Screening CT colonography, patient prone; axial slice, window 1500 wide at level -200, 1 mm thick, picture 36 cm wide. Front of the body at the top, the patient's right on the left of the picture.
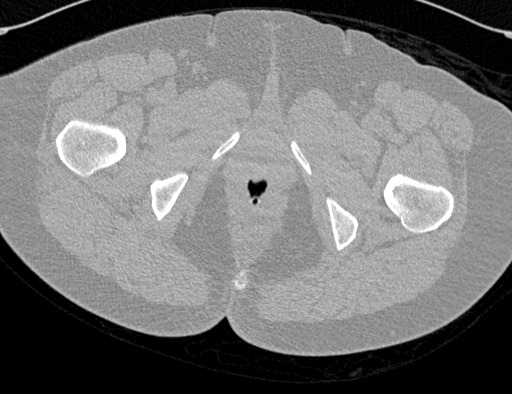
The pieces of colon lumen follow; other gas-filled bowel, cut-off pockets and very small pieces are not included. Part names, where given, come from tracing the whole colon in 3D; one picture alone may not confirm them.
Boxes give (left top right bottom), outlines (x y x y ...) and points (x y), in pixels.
The slice lies about 17 cm below the top of the iliac crests. One piece of colon lumen.
Rectum, near the midline, at (248 181 265 195): 0.8 cm wide, gas only.